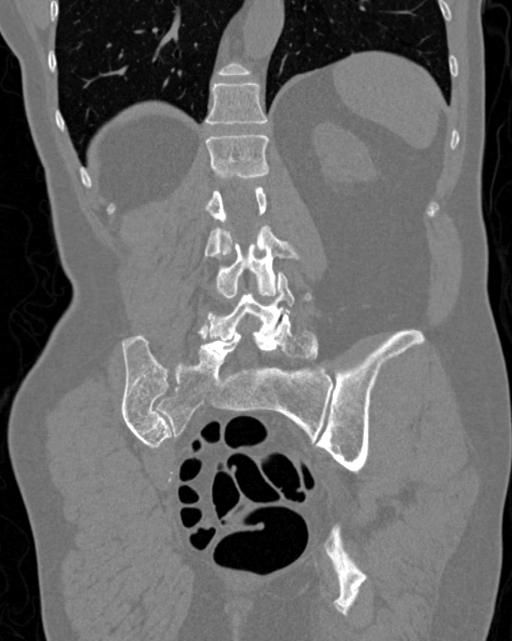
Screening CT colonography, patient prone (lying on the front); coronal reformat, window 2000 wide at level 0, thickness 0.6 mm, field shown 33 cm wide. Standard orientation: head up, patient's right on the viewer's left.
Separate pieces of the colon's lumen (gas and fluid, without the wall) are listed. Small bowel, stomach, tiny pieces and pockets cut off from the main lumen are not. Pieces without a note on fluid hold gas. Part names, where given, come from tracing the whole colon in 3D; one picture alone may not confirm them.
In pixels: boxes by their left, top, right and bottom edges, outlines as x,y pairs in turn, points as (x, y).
Colon lumen: 2 pieces.
| Part | Side | Place | Width |
| --- | --- | --- | --- |
| rectum | near the midline | (l=214, t=507, r=307, b=574) | 2.9 cm |
| sigmoid colon | near the midline | (l=225, t=416, r=265, b=446) | 1.8 cm |